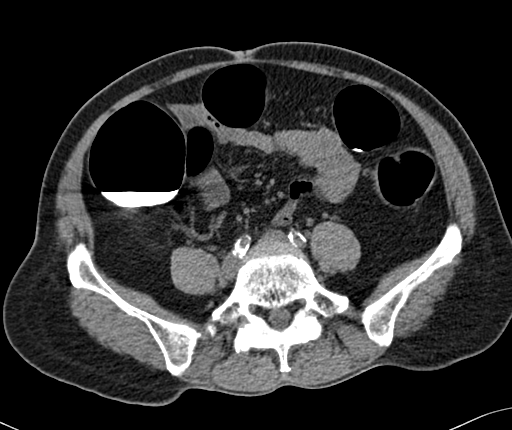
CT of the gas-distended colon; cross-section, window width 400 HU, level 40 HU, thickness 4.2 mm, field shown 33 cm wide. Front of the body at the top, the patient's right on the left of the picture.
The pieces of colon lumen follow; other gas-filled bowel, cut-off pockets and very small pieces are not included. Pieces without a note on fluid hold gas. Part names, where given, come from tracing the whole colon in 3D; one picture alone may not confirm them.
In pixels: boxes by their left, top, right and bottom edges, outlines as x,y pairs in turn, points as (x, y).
Patient supine (face up): fluid settles along the back wall.
Height: about 2 cm below the top of the iliac crests. 5 separate pieces of colon lumen.
Colonic loop, on the patient's right, at (l=90, t=102, r=183, b=206): 5.9 cm wide, fluid fills about 10%, tagged (1200 HU), up to 12 mm deep, fluid at (l=103, t=189, r=176, b=206). Colonic loop, on the patient's right, at (l=188, t=130, r=210, b=171): 1.4 cm wide. Colonic loop, near the midline, at (l=204, t=66, r=263, b=124): 3.5 cm wide. Colonic loop, on the patient's left, at (l=335, t=86, r=397, b=149): 3.6 cm wide. Colonic loop, on the patient's left, at (l=380, t=154, r=432, b=203): 2.2 cm wide.